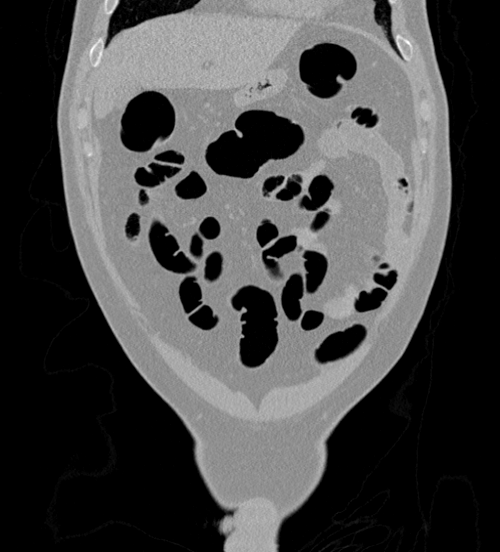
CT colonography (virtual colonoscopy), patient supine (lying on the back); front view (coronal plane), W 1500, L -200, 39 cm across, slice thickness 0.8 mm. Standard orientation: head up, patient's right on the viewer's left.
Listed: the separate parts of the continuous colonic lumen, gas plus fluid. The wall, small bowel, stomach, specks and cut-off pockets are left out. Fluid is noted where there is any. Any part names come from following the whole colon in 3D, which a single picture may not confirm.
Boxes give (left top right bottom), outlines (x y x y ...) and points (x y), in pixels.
5 separate pieces of colon lumen.
Hepatic flexure, on the patient's right, at (121 91 174 151): 3.6 cm wide. Transverse colon, near the midline, at outline (249 111 271 112 287 119 300 128 302 141 286 157 267 159 251 176 216 172 206 159 208 146 229 131 241 138 243 133 235 124 243 113): 3.5 cm wide. Sigmoid colon, near the midline, at (232 286 277 366): 2.5 cm wide. Splenic flexure, on the patient's left, at (300 43 355 97): 3.0 cm wide. Sigmoid colon, on the patient's left, at outline (356 325 361 326 365 332 362 339 352 350 333 359 327 359 323 362 319 361 316 356 316 350 330 335 344 332): 1.9 cm wide.